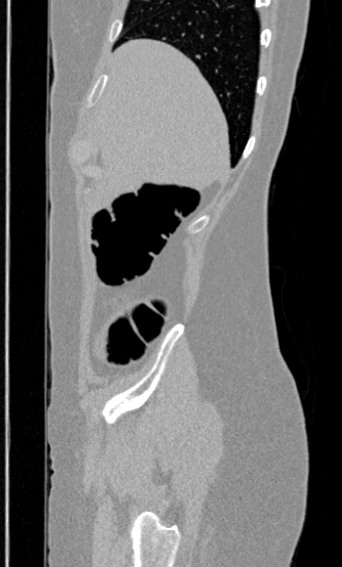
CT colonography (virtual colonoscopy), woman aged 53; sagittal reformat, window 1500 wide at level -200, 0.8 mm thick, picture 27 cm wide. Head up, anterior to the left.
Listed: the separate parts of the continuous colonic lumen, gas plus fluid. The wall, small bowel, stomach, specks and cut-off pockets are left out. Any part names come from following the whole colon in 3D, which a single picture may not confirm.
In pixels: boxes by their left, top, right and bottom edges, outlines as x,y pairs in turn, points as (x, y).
Patient prone (lying on the front): fluid settles along the anterior wall.
The plane lies 12 cm right of the midline. The open lumen of the colon shows in 3 places.
1. Transverse colon running into the right colic (hepatic) flexure: outline (144,184,193,189,198,192,198,203,186,215,174,208,173,214,180,221,168,236,159,234,166,241,158,253,147,252,152,259,144,272,130,279,123,276,121,284,106,284,98,274,92,248,99,247,92,237,93,219,105,210,114,222,114,201,127,193,137,197); 3.9 cm wide; no fluid.
2. Cecum: (l=93, t=318, r=144, b=364); 3.0 cm wide; fluid fills about 25%, untagged (10 HU), up to 14 mm deep, fluid at (l=93, t=325, r=110, b=364).
3. Cecum near the ascending colon: outline (141,304,145,305,158,314,163,320,160,326,159,333,148,341,146,341,139,332,139,329,133,318,134,310); 1.9 cm wide; filled with gas.